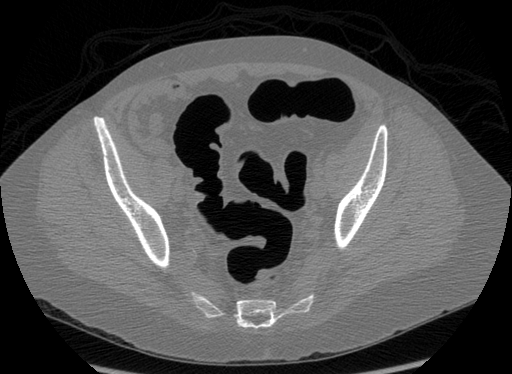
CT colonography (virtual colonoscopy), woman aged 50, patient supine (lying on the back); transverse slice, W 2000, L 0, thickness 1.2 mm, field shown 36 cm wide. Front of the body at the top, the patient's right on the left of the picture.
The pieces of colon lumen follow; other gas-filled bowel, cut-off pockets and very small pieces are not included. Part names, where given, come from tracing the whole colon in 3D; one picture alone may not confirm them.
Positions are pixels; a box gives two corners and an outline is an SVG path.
The slice lies about 9 cm below the top of the iliac crests. 3 separate pieces of colon lumen.
Sigmoid colon near the rectum, near the midline, at outline M209 95L220 98L229 113L227 120L213 129L220 146L214 141L208 144L218 154L216 177L221 189L217 195L221 197V208L230 202H255L259 208L286 218L291 226L284 259L273 266L258 268L253 279L246 282L230 273L228 255L238 247L264 250L267 239L261 234L231 238L217 231L198 205L209 195L196 189L204 179L194 176L193 168L176 152L174 134L181 115L198 97Z: 2.6 cm wide, filled with gas. Sigmoid colon, near the midline, at outline M249 152L268 163L272 171V181L275 185L279 182L284 195L289 193L290 188L285 171L287 157L292 152L304 155L305 179L301 191L303 197L298 199L303 200L302 205L290 210L249 189L239 178V173L247 159L240 158L244 153Z: 2.2 cm wide, gas only. Sigmoid colon, on the patient's left, at x1=248 y1=78 x2=354 y2=121: 2.8 cm wide, no fluid.
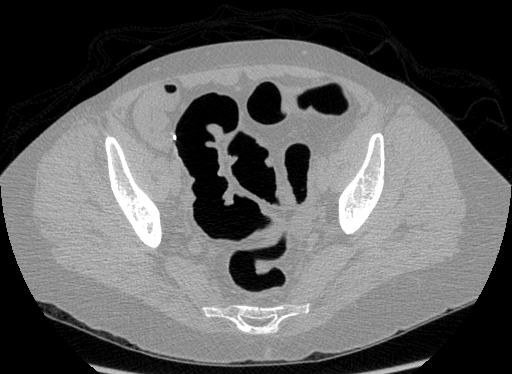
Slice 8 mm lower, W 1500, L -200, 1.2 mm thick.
The open lumen of the colon shows in 6 places.
Sigmoid colon, on the patient's right, at outline M212 93L230 98L237 108L233 129L225 132L215 122L204 127L213 138L204 145L216 150V175L227 183L222 203L232 205L234 195L245 197L257 204L262 218L269 221L239 239L210 236L195 219L193 204L197 197L192 188L196 179L176 144L177 125L189 106Z: 2.5 cm wide, gas only. Sigmoid colon, near the midline, at outline M239 132L253 139L258 146L267 151L263 162L273 170L276 201L271 203L250 191L233 173L232 166L239 157L229 153L228 148Z: 2.2 cm wide, filled with gas. Upper rectum or lowest sigmoid colon, near the midline, at outline M281 241L284 243V249L278 256L264 258L255 256L253 258L254 272L258 276L267 274L271 270H279L284 277L280 285L251 290L241 286L243 285L234 280L230 271V262L233 255L239 251L253 252L268 249L276 246Z: 1.7 cm wide, gas-filled, no fluid. Sigmoid colon, near the midline, at x1=247 y1=82 x2=283 y2=123: 2.2 cm wide, filled with gas. Sigmoid colon, on the patient's left, at x1=285 y1=144 x2=309 y2=202: 1.6 cm wide, gas-filled, no fluid. Sigmoid colon, on the patient's left, at x1=298 y1=84 x2=346 y2=113: 1.9 cm wide, filled with gas.
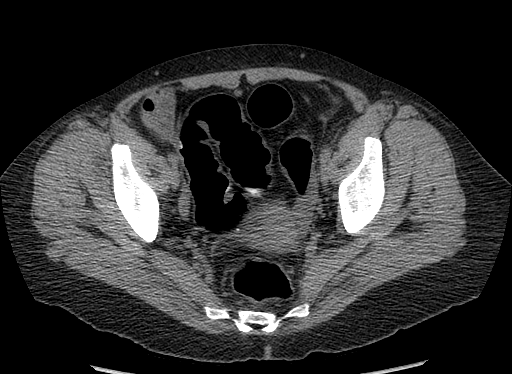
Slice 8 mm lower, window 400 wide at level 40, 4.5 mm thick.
5 separate pieces of colon lumen.
Sigmoid colon, on the patient's right, at outline M188 121L203 132L204 137H198L194 141L208 149L216 163L214 171L227 181L222 190L221 204L226 206L232 202L235 195H240L238 197L241 204L219 221L202 222L197 219L200 205L192 189L191 172L182 151L185 147L184 127Z: 2.2 cm wide, gas-filled, no fluid. Sigmoid colon, near the midline, at outline M216 96H225L235 102L239 123L247 125L267 151L269 157L262 167L265 178L262 184L247 185L236 179L232 167L222 155L224 140L214 136L208 121L191 113L199 103Z: 2.7 cm wide, gas-filled, no fluid. Upper rectum or lowest sigmoid colon, near the midline, at x1=236 y1=263 x2=288 y2=298: 2.2 cm wide, gas only. Sigmoid colon, near the midline, at x1=249 y1=86 x2=290 y2=125: 2.6 cm wide, gas only. Sigmoid colon, on the patient's left, at x1=281 y1=140 x2=310 y2=190: 1.9 cm wide, gas-filled, no fluid.